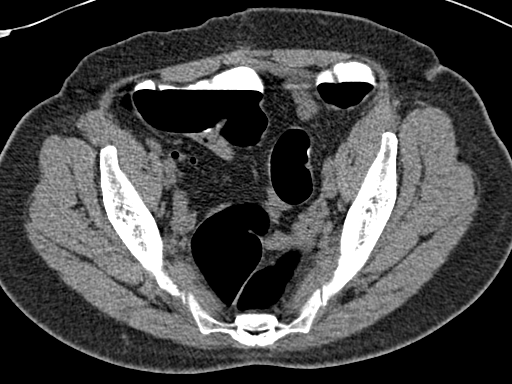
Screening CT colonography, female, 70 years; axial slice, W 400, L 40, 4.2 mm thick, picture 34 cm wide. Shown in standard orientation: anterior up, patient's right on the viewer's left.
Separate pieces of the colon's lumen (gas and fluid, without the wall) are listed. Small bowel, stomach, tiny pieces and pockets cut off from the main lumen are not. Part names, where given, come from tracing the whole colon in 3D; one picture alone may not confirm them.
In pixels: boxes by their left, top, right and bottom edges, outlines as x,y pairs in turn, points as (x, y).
Position: prone (face down), as the fluid layers on the anterior side.
The slice lies about 8 cm below the iliac crests. 5 separate pieces of colon lumen.
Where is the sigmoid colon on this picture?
Near the midline, outline (243,206,258,210,264,217,265,227,261,232,249,225,244,227,249,236,258,240,260,254,232,299,227,301,196,259,193,239,208,219), 3.8 cm wide, gas-filled, no fluid; near the midline, (l=272, t=131, r=310, b=202), 2.4 cm wide, gas only; on the patient's left, (l=317, t=62, r=373, b=106), 2.7 cm wide, 55% of it is fluid, tagged bright, near 460 HU, up to 17 mm deep, fluid at (l=317, t=62, r=373, b=86).
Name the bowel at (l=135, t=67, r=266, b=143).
Cecum near the ascending colon, 3.1 cm wide, fluid fills about 25%, contrast-tagged, about 490 HU, fluid at (l=136, t=67, r=262, b=93).
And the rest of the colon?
Rectosigmoid region, near the midline, outline (285,263,288,267,288,271,287,273,281,274,282,285,274,298,265,304,240,305,241,297,255,275,267,269,274,269,280,273,282,265), 1.9 cm wide, gas only.